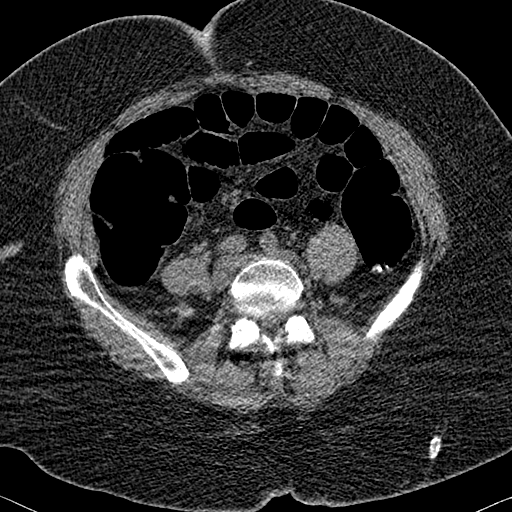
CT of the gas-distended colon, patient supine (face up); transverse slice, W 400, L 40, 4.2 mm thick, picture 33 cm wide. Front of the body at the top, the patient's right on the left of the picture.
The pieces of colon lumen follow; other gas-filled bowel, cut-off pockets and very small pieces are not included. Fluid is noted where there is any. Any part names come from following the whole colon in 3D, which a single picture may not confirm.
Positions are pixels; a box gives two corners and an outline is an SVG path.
The slice lies about 2 cm below the iliac crests. 4 separate pieces of colon lumen.
1. Colonic loop, on the patient's right: x1=92 y1=151 x2=188 y2=282; 4.0 cm wide.
2. Colonic loop, on the patient's right: x1=190 y1=169 x2=217 y2=199; 1.5 cm wide.
3. Colonic loop, near the midline: x1=235 y1=200 x2=274 y2=228; 1.7 cm wide.
4. Colonic loop, on the patient's left: x1=343 y1=161 x2=411 y2=271; 3.6 cm wide; almost all gas.